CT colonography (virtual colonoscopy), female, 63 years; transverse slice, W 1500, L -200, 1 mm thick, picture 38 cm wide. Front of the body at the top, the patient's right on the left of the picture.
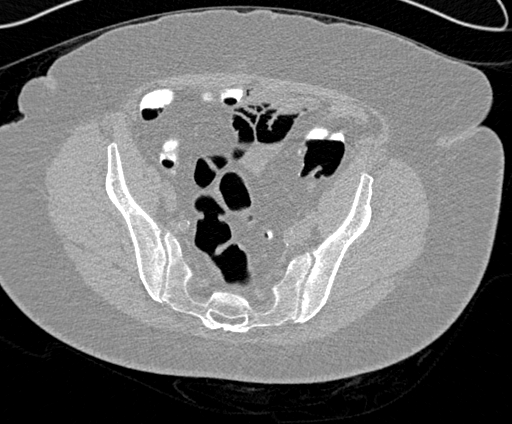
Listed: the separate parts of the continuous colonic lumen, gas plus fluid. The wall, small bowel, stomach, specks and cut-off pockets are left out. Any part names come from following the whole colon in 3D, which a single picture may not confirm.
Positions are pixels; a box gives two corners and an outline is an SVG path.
The fluid lies against the anterior wall of the bowel, so the patient is prone (face down).
Height: about 7 cm below the iliac crests. The open lumen of the colon shows in 4 places.
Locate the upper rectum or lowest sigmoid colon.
Sigmoid colon near the rectum, on the patient's right, outline M204 197L211 198L223 211L218 212L216 218L219 222L228 226L230 233L228 239L216 245L211 255L197 246L195 242L198 221L203 220L205 217L204 212L198 209L195 203Z, 2.1 cm wide, gas-filled, no fluid; near the midline, x1=212 y1=245 x2=246 y2=281, 2.0 cm wide, filled with gas.
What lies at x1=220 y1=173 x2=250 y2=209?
Sigmoid colon, 1.8 cm wide, filled with gas.
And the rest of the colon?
Sigmoid colon, on the patient's left, x1=302 y1=128 x2=343 y2=175, 2.4 cm wide, about 25% fluid, tagged (1000 HU), up to 12 mm deep, fluid at x1=306 y1=128 x2=343 y2=143.
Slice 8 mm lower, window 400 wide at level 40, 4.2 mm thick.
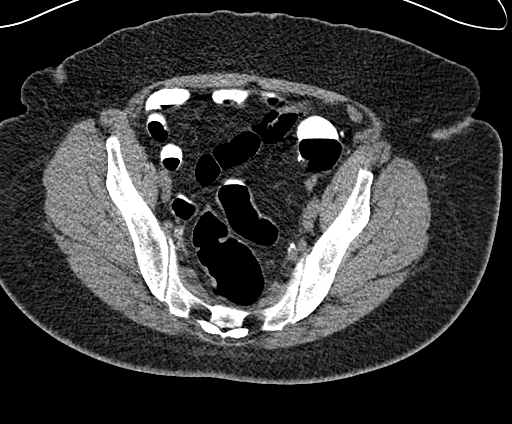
3 separate pieces of colon lumen.
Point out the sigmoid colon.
Near the midline, outline M234 186L237 188L241 186L246 189L247 202L256 213V221L259 223L266 220L270 223L274 231V236L270 241L254 240L237 231L231 224L226 206L220 199L219 194L222 188Z, 2.0 cm wide, gas, with bright residue at its wall; on the patient's left, x1=300 y1=117 x2=339 y2=168, 2.8 cm wide, fluid fills about 45%, tagged bright, near 1130 HU, up to 19 mm deep, fluid at x1=300 y1=117 x2=337 y2=141.
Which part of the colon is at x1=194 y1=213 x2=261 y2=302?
Upper rectum or lowest sigmoid colon, 3.2 cm wide, no fluid.
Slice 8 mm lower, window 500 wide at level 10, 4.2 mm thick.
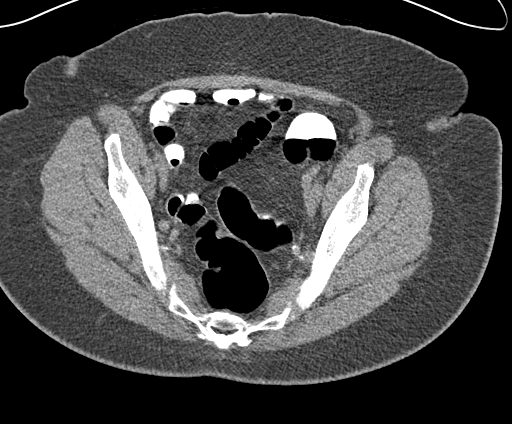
Colon lumen: 4 pieces.
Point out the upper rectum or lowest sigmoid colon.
Near the midline, outline M208 226L218 241L228 239L243 246L262 270L266 291L253 307L237 310L225 305L215 306L207 296L204 275L207 272L217 276L223 268L221 261L210 264L211 257L200 255L197 251V245L206 233L200 231Z, 3.7 cm wide, filled with gas.
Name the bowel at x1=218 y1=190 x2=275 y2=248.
Sigmoid colon, 2.1 cm wide, filled with gas.
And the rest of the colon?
Sigmoid colon, near the midline, x1=280 y1=227 x2=289 y2=239, 0.7 cm wide, no fluid.
Sigmoid colon, on the patient's left, x1=285 y1=113 x2=334 y2=161, 2.2 cm wide, 60% of it is fluid, contrast-tagged, about 1100 HU, up to 22 mm deep, fluid at x1=286 y1=113 x2=334 y2=141.